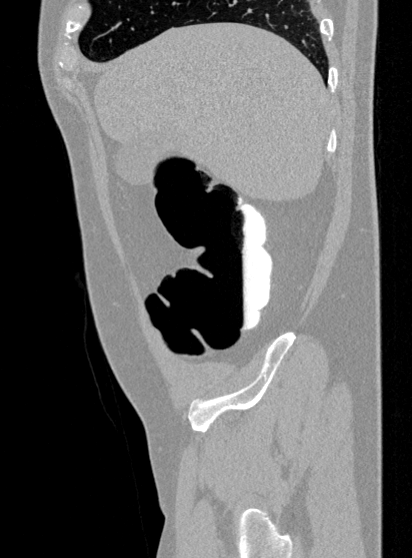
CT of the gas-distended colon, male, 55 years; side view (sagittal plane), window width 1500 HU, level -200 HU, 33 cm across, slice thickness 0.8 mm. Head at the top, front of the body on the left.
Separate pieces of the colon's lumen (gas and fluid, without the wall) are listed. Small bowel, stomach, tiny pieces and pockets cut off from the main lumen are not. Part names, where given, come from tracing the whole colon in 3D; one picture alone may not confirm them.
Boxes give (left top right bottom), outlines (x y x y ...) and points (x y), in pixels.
Position: supine (lying on the back), as the fluid layers on the back side.
The plane lies 12 cm right of the midline. One piece of colon lumen.
Colonic loop at outline (173 158 192 162 201 178 209 178 203 183 206 193 223 185 234 193 233 200 240 197 250 209 259 212 266 228 262 247 271 259 269 297 259 310 258 322 240 331 236 340 223 348 211 346 198 329 191 327 190 332 203 347 198 354 172 350 153 324 145 303 154 293 169 307 170 301 158 287 163 279 175 278 180 270 214 277 198 261 206 248 182 246 158 214 154 178 159 164): 5.0 cm wide, fluid fills about 20%, contrast-tagged, about 660 HU, up to 30 mm deep, fluid at (234 197 271 331).